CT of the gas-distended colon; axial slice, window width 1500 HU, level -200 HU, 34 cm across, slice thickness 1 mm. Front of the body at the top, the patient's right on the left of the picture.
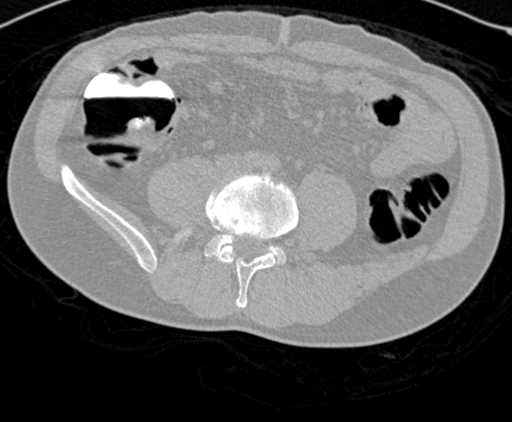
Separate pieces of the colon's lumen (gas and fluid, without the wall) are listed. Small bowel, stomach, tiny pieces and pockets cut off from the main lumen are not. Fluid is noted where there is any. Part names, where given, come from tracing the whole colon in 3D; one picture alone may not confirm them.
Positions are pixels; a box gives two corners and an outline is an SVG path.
Patient prone: fluid settles along the anterior wall.
Height: about 1 cm below the iliac crests. The open lumen of the colon shows in 5 places.
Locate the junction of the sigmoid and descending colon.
On the patient's left, outline M377 190H383L390 194H387V205L395 226L400 234L399 237L387 242L380 241V238L370 224V219L374 210L370 197L374 191Z, 1.6 cm wide; on the patient's left, x1=402 y1=218 x2=419 y2=237, 0.9 cm wide; on the patient's left, outline M435 174L441 176L446 181L448 186L447 192L442 197L434 185L430 181L428 182L433 195L439 203L435 207L428 199L426 202L429 210L428 213L422 204L419 202L417 203L418 209L425 217L423 221L405 205V195L406 192L410 193L412 191V183L416 179L422 181Z, 1.3 cm wide.
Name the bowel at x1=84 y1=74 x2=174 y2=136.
Cecum, 3.3 cm wide, about 40% fluid, tagged bright, near 1040 HU, up to 18 mm deep, fluid at x1=85 y1=74 x2=174 y2=101.
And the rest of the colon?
Cecum, on the patient's right, x1=89 y1=145 x2=135 y2=154, 0.6 cm wide.